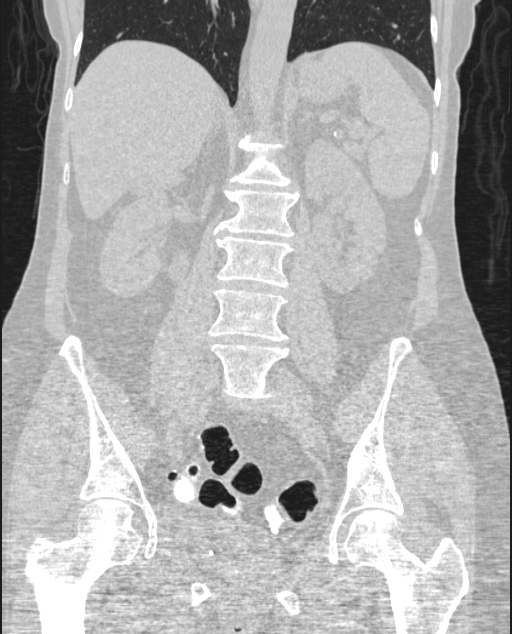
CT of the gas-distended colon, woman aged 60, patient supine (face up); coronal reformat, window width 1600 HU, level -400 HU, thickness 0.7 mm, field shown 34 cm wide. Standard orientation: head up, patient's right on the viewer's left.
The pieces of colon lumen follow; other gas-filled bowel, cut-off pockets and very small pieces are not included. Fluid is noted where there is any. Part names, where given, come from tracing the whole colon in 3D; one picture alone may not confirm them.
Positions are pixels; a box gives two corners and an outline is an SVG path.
Colon lumen: 4 pieces.
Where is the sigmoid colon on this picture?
Near the midline, outline M218 427H222L226 430L227 435L224 437L231 442L228 450L231 452L236 450L237 452L236 460L221 474L216 473L212 467L215 461L208 460L206 456V446L202 437L205 430Z, 1.6 cm wide; near the midline, x1=232 y1=464 x2=261 y2=494, 1.6 cm wide; near the midline, x1=264 y1=506 x2=282 y2=526, 1.0 cm wide, filled with fluid, contrast-tagged, about 910 HU; on the patient's left, outline M303 481H308L312 484L313 488L311 491L316 502L311 509L308 508L305 510L304 517L301 520H295L291 517L279 498L284 491L288 490L296 482Z, 1.8 cm wide.